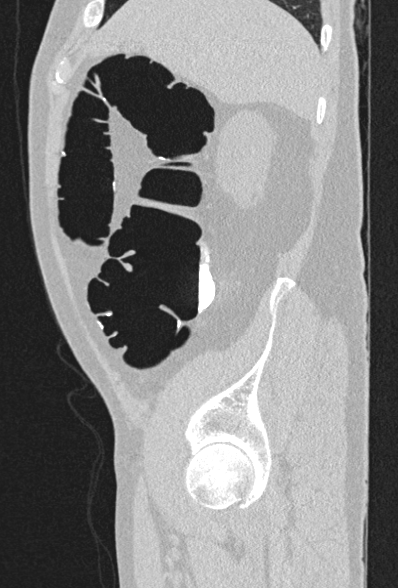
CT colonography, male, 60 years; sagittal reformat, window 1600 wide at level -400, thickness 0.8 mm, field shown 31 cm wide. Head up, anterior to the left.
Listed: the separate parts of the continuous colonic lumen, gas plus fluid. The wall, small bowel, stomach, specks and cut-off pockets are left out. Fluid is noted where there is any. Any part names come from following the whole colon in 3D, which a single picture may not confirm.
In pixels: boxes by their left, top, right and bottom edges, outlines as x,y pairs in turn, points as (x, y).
Patient supine (lying on the back): fluid settles along the back wall.
The plane lies 10 cm right of the midline. 4 separate pieces of colon lumen.
Transverse colon near the right colic (hepatic) flexure at (l=58, t=91, r=114, b=244): 4.2 cm wide. Right colic (hepatic) flexure running into the ascending colon at outline (118,54,124,54,125,59,144,56,149,64,159,64,173,77,165,85,168,89,182,83,185,89,190,87,203,94,213,111,213,126,211,131,202,131,205,143,197,152,171,158,154,154,148,147,148,135,134,127,103,95,98,74,92,74,94,81,89,78,93,67): 4.8 cm wide. Stretch from the ascending colon to the cecum at outline (133,205,195,222,200,236,194,243,208,250,208,271,214,284,213,298,191,319,182,320,163,303,157,306,176,320,175,335,183,327,188,335,159,362,142,368,125,361,126,344,115,347,110,343,109,339,118,331,107,335,98,317,110,317,113,311,94,312,88,300,93,279,110,285,98,276,108,259,117,260,128,272,133,270,133,265,122,259,134,255,134,249,119,256,110,255,108,249,113,234,122,228,123,219,131,216): 5.6 cm wide, 5% of it is fluid, tagged (1880 HU), up to 14 mm deep, fluid at (l=197, t=246, r=214, b=311). Ascending colon at (l=139, t=169, r=201, b=206): 2.6 cm wide.